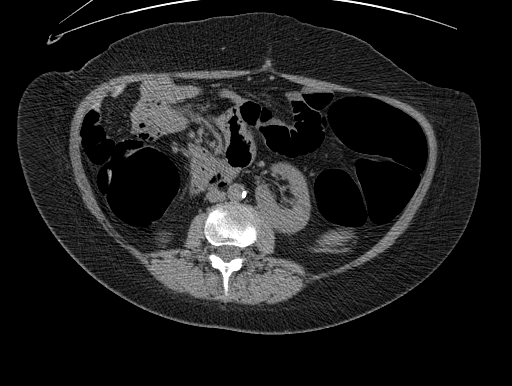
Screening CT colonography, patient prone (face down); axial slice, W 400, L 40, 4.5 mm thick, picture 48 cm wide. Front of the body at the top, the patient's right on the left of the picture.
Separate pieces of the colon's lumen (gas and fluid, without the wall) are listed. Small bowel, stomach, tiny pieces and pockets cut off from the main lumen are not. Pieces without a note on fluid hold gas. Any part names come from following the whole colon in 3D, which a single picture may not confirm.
Boxes give (left top right bottom), outlines (x y x y ...) and points (x y), in pixels.
Level: about 7 cm above the top of the iliac crests. The open lumen of the colon shows in 5 places.
1. Colonic loop, on the patient's right: (99 173 105 191); 0.7 cm wide.
2. Colonic loop, on the patient's right: (108 149 177 224); 5.0 cm wide.
3. Colonic loop, on the patient's left: (315 170 365 225); 3.8 cm wide.
4. Colonic loop, on the patient's left: outline (352 98 381 102 416 123 425 142 421 170 392 155 360 151 344 142 332 124 330 112 336 103); 4.9 cm wide.
5. Colonic loop, on the patient's left: (357 165 419 222); 4.2 cm wide.